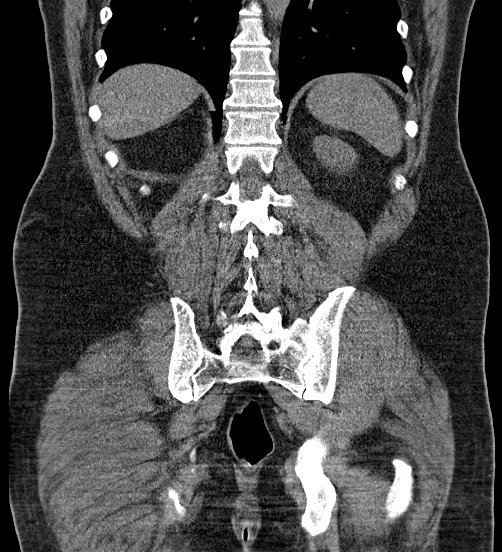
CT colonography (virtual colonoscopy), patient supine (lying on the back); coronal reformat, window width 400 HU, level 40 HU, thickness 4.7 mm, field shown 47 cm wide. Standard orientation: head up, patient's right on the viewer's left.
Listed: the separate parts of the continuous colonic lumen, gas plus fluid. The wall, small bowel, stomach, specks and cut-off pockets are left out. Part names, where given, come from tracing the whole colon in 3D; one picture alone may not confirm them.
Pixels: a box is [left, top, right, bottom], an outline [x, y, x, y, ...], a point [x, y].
The open lumen of the colon shows in one place.
1. Rectum, near the midline: outline [252, 405, 256, 406, 258, 410, 270, 440, 271, 448, 256, 461, 251, 462, 247, 459, 243, 450, 238, 454, 233, 443, 231, 430, 234, 421, 240, 421, 245, 410]; 3.2 cm wide; gas-filled, no fluid.